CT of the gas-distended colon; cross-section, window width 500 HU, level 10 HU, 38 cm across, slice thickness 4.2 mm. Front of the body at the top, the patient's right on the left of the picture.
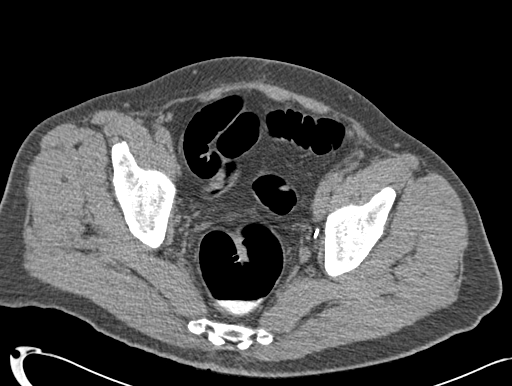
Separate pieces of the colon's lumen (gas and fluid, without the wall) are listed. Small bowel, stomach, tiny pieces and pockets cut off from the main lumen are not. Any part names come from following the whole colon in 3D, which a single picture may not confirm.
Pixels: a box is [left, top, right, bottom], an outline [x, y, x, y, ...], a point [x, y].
Position: supine (face up), as the fluid layers on the back side.
The slice lies about 11 cm below the top of the iliac crests. 3 separate pieces of colon lumen.
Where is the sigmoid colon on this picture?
Near the midline, outline [265, 176, 270, 176, 281, 180, 281, 182, 276, 184, 274, 187, 276, 191, 286, 194, 293, 194, 294, 201, 286, 212, 281, 213, 272, 209, 260, 198, 257, 189, 254, 187, 254, 183, 259, 178], 1.5 cm wide, no fluid; on the patient's left, outline [289, 110, 294, 114, 300, 114, 300, 126, 305, 123, 307, 117, 311, 119, 315, 128, 319, 125, 320, 120, 333, 121, 338, 135, 338, 143, 336, 144, 332, 140, 328, 143, 328, 150, 317, 152, 311, 144, 304, 146, 290, 135, 288, 137, 275, 134, 268, 123, 270, 114, 280, 111, 286, 116], 1.6 cm wide, no fluid.
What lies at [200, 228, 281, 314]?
Upper rectum or lowest sigmoid colon, 3.1 cm wide, about 10% fluid, contrast-tagged, about 270 HU, up to 14 mm deep, fluid at [214, 296, 261, 314].